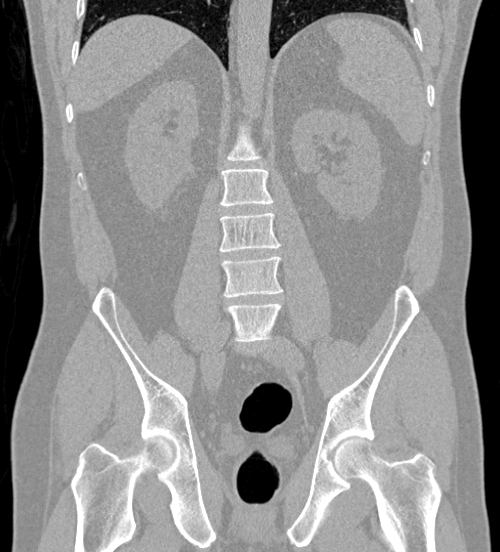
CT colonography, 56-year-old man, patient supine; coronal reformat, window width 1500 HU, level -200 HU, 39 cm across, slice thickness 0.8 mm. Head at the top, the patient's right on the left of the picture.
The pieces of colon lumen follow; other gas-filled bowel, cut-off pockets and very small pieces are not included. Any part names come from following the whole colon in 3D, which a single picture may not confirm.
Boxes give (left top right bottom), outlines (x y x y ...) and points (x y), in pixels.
2 separate pieces of colon lumen.
1. Rectum, near the midline: (237 453 278 502); 3.1 cm wide; no fluid.
2. Rectum near the sigmoid colon, near the midline: (240 383 291 431); 3.2 cm wide; gas-filled, no fluid.